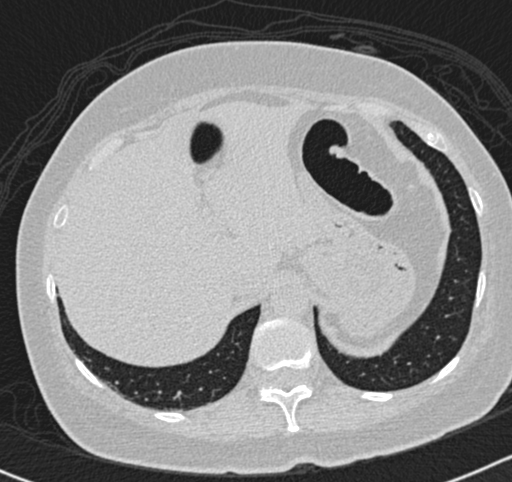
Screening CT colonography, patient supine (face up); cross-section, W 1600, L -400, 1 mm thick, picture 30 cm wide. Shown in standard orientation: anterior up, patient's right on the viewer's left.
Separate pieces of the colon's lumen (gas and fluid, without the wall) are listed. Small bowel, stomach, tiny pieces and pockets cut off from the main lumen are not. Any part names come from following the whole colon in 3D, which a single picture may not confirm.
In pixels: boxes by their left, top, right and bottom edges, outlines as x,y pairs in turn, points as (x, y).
Height: about 16 cm above the top of the iliac crests. Colon lumen: 2 pieces.
Right colic (hepatic) flexure, on the patient's right, at (l=191, t=124, r=220, b=161): 1.6 cm wide, no fluid. Splenic flexure, on the patient's left, at outline (322,120,334,121,346,136,345,144,331,144,328,154,355,164,358,174,365,172,371,181,386,190,391,201,386,211,370,214,356,210,328,193,314,179,304,163,303,146,313,125): 2.2 cm wide, no fluid.